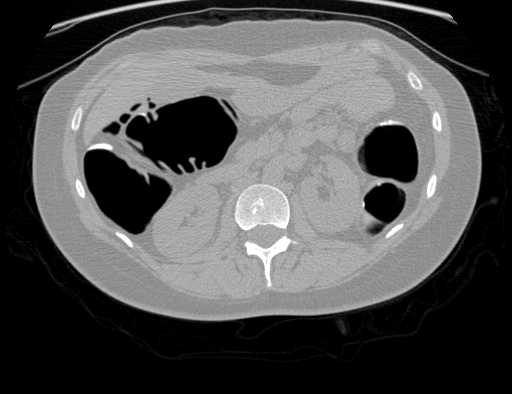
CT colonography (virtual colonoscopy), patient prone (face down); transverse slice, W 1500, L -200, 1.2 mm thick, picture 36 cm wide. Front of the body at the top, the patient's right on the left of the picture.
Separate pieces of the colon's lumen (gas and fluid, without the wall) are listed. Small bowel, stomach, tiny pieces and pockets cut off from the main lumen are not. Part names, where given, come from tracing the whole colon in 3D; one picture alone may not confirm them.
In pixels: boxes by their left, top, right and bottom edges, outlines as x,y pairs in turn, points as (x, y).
The slice lies about 9 cm above the top of the iliac crests. Colon lumen: 4 pieces.
1. Ascending colon near the right colic (hepatic) flexure, on the patient's right: outline (95,144,110,145,110,152,142,176,148,185,152,175,169,186,169,194,142,231,130,232,114,221,100,208,91,192,84,159,88,148); 3.6 cm wide; under 5% fluid, tagged bright, near 800 HU, up to 6 mm deep, fluid at (l=88, t=144, r=111, b=152).
2. Transverse colon running into the right colic (hepatic) flexure, on the patient's right: outline (202,96,215,99,236,129,215,164,206,166,203,160,199,168,196,158,189,156,192,171,177,163,181,172,178,173,157,159,160,167,142,152,143,144,126,132,137,116,149,124,148,113,156,121,160,108); 4.1 cm wide; filled with gas.
3. Transverse colon, on the patient's left: (l=364, t=126, r=417, b=181); 3.6 cm wide; gas, with bright residue at its wall.
4. Descending colon, on the patient's left: (l=364, t=183, r=404, b=222); 2.3 cm wide; gas-filled, no fluid.